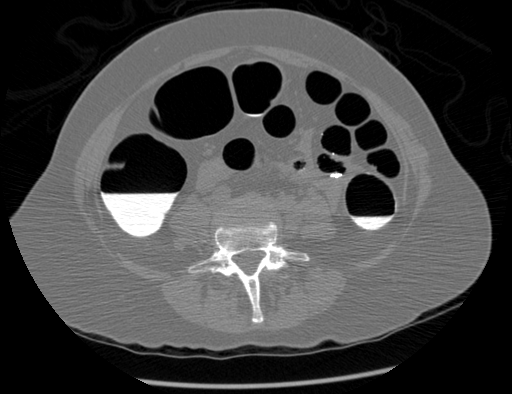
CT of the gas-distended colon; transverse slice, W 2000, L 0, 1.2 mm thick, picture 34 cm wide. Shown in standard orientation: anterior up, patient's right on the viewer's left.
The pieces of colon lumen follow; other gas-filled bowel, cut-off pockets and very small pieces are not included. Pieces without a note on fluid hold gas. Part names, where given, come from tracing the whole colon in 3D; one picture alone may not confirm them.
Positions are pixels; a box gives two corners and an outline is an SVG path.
Patient supine (face up): fluid settles along the posterior wall.
Level: at the iliac crests. Colon lumen: 4 pieces.
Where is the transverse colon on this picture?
On the patient's right, x1=150 y1=67 x2=233 y2=138, 4.4 cm wide; near the midline, x1=233 y1=62 x2=281 y2=112, 2.8 cm wide, gas, with bright residue at its wall.
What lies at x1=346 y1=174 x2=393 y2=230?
Descending colon, 3.1 cm wide, 25% of it is fluid, tagged (1020 HU), up to 11 mm deep, fluid at x1=351 y1=214 x2=392 y2=230.
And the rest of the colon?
Ascending colon, on the patient's right, x1=101 y1=135 x2=186 y2=236, 4.2 cm wide, about 40% fluid, contrast-tagged, about 1070 HU, up to 31 mm deep, fluid at x1=102 y1=191 x2=177 y2=236.